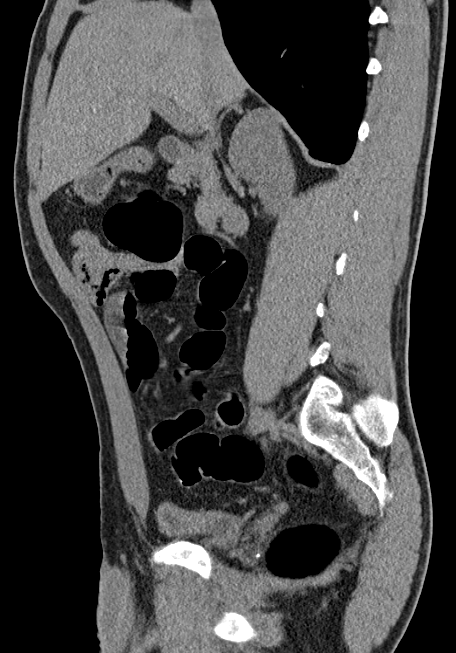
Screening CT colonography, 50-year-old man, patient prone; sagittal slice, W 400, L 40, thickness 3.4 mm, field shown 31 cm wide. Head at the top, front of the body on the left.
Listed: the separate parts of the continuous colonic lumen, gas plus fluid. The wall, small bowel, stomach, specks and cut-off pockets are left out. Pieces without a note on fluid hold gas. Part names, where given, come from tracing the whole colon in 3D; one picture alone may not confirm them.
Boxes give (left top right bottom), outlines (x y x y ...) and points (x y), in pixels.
The plane lies 4 cm right of the midline. 4 separate pieces of colon lumen.
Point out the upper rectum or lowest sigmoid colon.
(292 462 311 480), 1.0 cm wide.
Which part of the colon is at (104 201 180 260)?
Transverse colon, 3.0 cm wide.
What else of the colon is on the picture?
Sigmoid colon, (175 434 262 483), 2.6 cm wide.
Rectum, (271 530 332 572), 2.7 cm wide.